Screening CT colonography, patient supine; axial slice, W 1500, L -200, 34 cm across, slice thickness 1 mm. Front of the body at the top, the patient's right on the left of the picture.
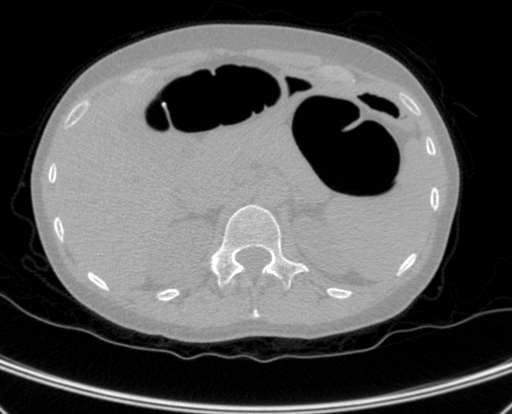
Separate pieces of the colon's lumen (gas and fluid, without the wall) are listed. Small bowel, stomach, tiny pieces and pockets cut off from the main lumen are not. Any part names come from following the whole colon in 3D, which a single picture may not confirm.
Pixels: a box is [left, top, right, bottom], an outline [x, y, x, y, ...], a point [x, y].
The slice lies about 13 cm above the top of the iliac crests. Colon lumen: 2 pieces.
1. Transverse colon running into the hepatic flexure, near the midline: [147, 65, 279, 131]; 3.7 cm wide; gas-filled, no fluid.
2. Left colic (splenic) flexure, on the patient's left: [293, 96, 398, 194]; 4.4 cm wide; filled with gas.